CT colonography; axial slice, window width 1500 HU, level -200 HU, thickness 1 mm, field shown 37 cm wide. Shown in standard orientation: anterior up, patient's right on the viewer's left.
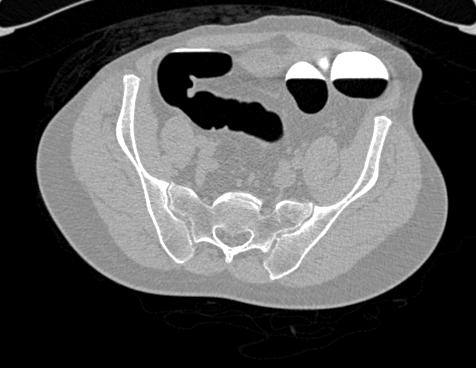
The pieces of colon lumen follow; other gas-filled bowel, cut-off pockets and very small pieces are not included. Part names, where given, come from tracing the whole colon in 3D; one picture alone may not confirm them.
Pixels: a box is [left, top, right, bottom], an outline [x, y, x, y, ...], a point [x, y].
Position: prone, as the fluid layers on the anterior side.
Height: about 6 cm below the iliac crests. The open lumen of the colon shows in 3 places.
| Part | Side | Place | Width | Content |
| --- | --- | --- | --- | --- |
| colonic loop | on the patient's right | outline [180, 48, 213, 49, 215, 53, 228, 55, 231, 62, 221, 75, 189, 74, 192, 85, 185, 90, 188, 98, 208, 92, 240, 104, 258, 103, 279, 118, 281, 134, 274, 140, 266, 140, 231, 129, 227, 124, 204, 128, 181, 108, 167, 102, 160, 91, 158, 69, 167, 55] | 2.6 cm | a little fluid, tagged bright, near 640 HU, up to 4 mm deep, fluid at [174, 48, 212, 52] |
| colonic loop | on the patient's left | [286, 58, 327, 112] | 3.0 cm | about 40% fluid, contrast-tagged, about 910 HU, up to 20 mm deep, fluid at [286, 58, 327, 82] |
| colonic loop | on the patient's left | [331, 51, 387, 97] | 3.5 cm | about 65% fluid, tagged bright, near 970 HU, up to 23 mm deep, fluid at [331, 51, 387, 80] |